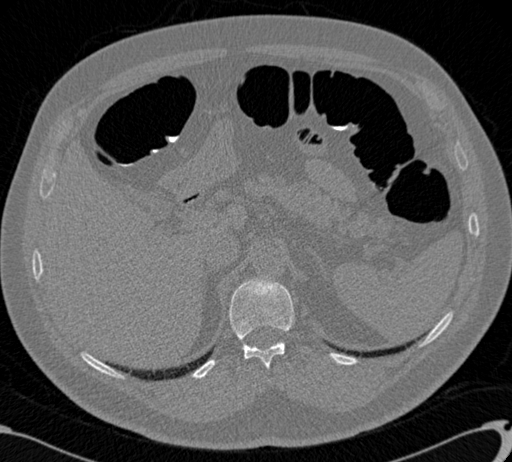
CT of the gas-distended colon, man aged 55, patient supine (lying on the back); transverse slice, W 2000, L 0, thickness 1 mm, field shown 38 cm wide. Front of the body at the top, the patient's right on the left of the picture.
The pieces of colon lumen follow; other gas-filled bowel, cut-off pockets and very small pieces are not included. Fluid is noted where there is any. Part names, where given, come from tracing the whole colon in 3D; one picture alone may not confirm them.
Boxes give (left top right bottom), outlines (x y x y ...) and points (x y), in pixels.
The slice lies about 18 cm above the top of the iliac crests. 5 separate pieces of colon lumen.
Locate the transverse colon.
Near the midline, (237 66 288 126), 3.5 cm wide; on the patient's left, (293 71 309 113), 1.1 cm wide; left colic (splenic) flexure running into the transverse colon, on the patient's left, outline (322 71 329 71 330 78 337 71 369 80 393 100 411 137 413 155 394 165 385 186 371 179 369 174 374 170 364 166 354 152 357 147 350 139 362 128 359 123 330 124 326 113 318 112 313 78), 3.8 cm wide, gas, with bright residue at its wall.
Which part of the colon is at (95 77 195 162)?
Hepatic flexure, 4.3 cm wide, under 5% fluid, tagged bright, near 1010 HU, up to 5 mm deep, fluid at (167 135 178 141).
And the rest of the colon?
Descending colon running into the left colic (splenic) flexure, on the patient's left, (386 160 449 222), 3.5 cm wide.